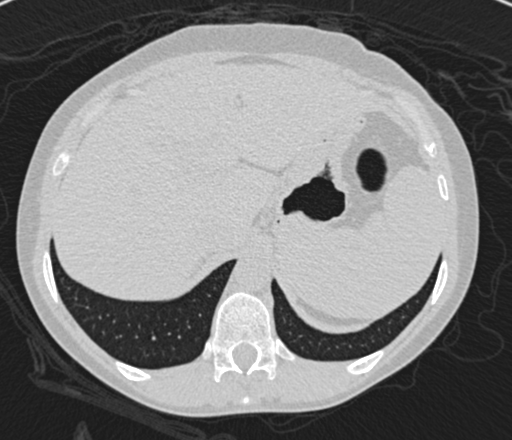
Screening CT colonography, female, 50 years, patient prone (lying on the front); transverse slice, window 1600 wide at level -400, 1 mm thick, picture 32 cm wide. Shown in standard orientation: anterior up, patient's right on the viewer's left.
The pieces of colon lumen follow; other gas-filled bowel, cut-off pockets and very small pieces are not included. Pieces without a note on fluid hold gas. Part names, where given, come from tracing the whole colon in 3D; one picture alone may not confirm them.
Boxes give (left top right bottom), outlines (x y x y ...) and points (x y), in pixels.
Height: about 14 cm above the iliac crests. The open lumen of the colon shows in one place.
Left colic (splenic) flexure, on the patient's left, at (357 149 385 190): 1.6 cm wide.
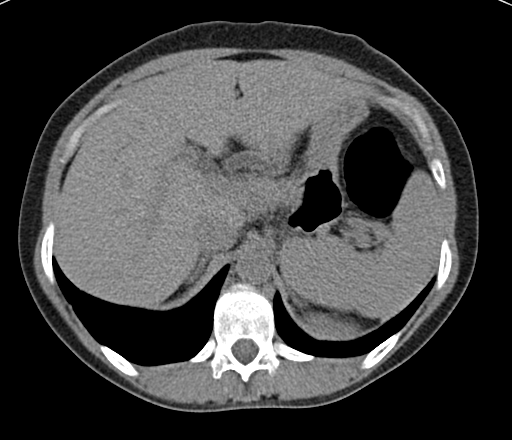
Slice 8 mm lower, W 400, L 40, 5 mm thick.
Colon lumen: one piece.
Left colic (splenic) flexure, on the patient's left, at (346 136 402 213): 3.4 cm wide.
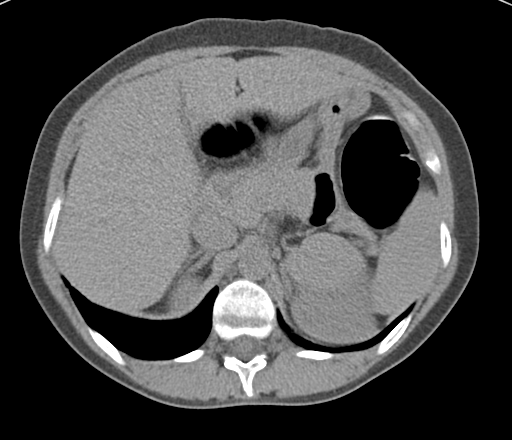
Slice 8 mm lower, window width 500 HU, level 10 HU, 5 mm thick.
2 separate pieces of colon lumen.
Transverse colon near the right colic (hepatic) flexure, near the midline, at (212 130 230 149): 1.0 cm wide. Left colic (splenic) flexure, on the patient's left, at (343 116 418 225): 4.0 cm wide, under 5% fluid, tagged bright, near 210 HU, up to 3 mm deep, fluid at (373 116 387 120).